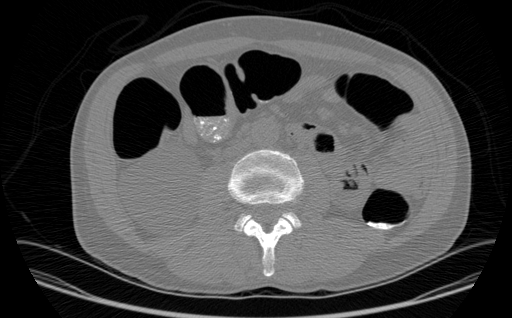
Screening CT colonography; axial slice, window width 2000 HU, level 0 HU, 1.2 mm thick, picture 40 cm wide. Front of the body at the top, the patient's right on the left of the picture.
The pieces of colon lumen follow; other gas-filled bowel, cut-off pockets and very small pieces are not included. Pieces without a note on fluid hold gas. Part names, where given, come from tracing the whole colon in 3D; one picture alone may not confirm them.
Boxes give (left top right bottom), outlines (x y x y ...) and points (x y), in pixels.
Position: supine (face up), as the fluid layers on the posterior side.
Height: about 4 cm above the iliac crests. 5 separate pieces of colon lumen.
Ascending colon, on the patient's right, at (114 78 180 157): 4.2 cm wide. Transverse colon, on the patient's right, at (180 66 227 141): 3.3 cm wide, fluid fills about 30%, contrast-tagged, about 220 HU, up to 22 mm deep, fluid at (193 114 227 141). Transverse colon, near the midline, at outline (249 51 261 51 291 59 298 64 300 74 291 87 270 98 262 99 251 92 250 97 255 106 247 107 241 112 225 68 232 65 237 78 243 83 246 76 239 64 239 58): 3.3 cm wide. Transverse colon, on the patient's left, at outline (356 74 375 76 387 81 410 98 411 108 396 115 385 127 381 127 349 104 345 91 341 96 337 90 336 82 340 77 346 75 347 84): 3.2 cm wide. Descending colon, on the patient's left, at (363 189 407 229): 2.9 cm wide, fluid fills about 15%, tagged bright, near 900 HU, up to 7 mm deep, fluid at (367 221 398 229).